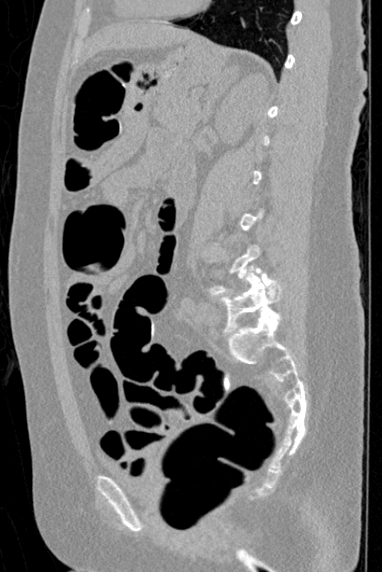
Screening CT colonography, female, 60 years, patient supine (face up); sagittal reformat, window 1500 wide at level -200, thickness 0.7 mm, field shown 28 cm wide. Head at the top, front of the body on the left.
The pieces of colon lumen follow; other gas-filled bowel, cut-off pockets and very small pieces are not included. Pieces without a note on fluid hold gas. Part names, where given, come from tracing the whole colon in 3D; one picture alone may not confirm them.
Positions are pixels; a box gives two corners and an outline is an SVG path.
The plane lies 2 cm left of the midline. 6 separate pieces of colon lumen.
Transverse colon at x1=63 y1=205 x2=124 y2=269: 3.8 cm wide. Transverse colon near the left colic (splenic) flexure at x1=74 y1=71 x2=124 y2=149: 3.0 cm wide. Sigmoid colon at outline M148 275L162 280L166 296L156 312L134 306L137 314L150 322V338L140 351L146 353L152 345H160L173 360L176 372L189 355L204 351L222 373V395L204 413L194 406L196 396H205L201 390L205 380L202 374L194 376L189 391L177 392L174 384L166 390L154 384L158 370L148 380L132 379L122 373L114 357L111 339L119 331L114 328L119 304L132 284Z: 2.4 cm wide, gas, with bright residue at its wall. Left colic (splenic) flexure at x1=112 y1=62 x2=131 y2=81: 0.9 cm wide. Sigmoid colon at x1=131 y1=408 x2=160 y2=427: 1.2 cm wide. Rectum near the sigmoid colon at outline M241 387L254 390L272 418L264 423L272 434L270 453L252 470L218 456V461L241 472L242 482L189 527H173L161 513L163 496L171 482L163 470L167 451L186 430L200 424H213L233 436L235 431L218 421L216 415L229 394Z: 4.3 cm wide.